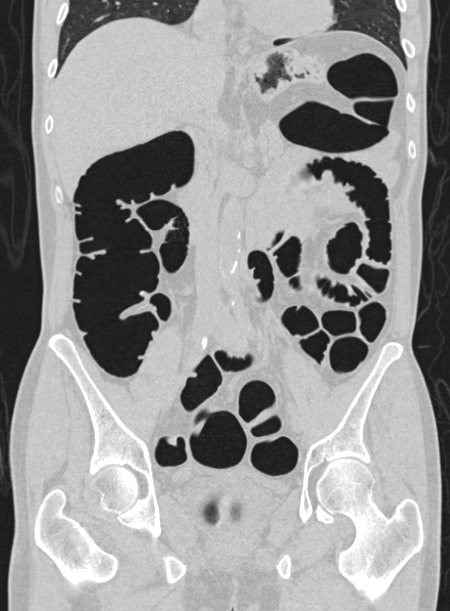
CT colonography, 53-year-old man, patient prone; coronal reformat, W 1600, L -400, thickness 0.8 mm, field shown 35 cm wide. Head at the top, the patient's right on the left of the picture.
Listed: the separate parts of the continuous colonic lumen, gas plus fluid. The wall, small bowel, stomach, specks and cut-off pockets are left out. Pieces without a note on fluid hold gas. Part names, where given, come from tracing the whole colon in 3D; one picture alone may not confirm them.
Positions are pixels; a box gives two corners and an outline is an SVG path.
The open lumen of the colon shows in 8 places.
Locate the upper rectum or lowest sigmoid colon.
Near the midline, x1=190 y1=411 x2=246 y2=468, 3.7 cm wide.
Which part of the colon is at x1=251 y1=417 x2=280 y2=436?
Sigmoid colon, 1.1 cm wide.
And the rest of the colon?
Stretch from the right colic (hepatic) flexure to the cecum, on the patient's right, outline M174 131L192 143L188 180L173 182L160 194L152 190L139 203L114 201L129 210L124 221L137 220L151 238L149 248L138 252L153 253L158 263L155 288L140 290L143 298L117 316L124 320L150 312L157 328L136 356L141 360L136 371L117 376L92 355L84 339L88 332L75 315L73 304L81 302L74 298L75 275L82 274L78 260L107 252L80 250L94 237L77 236L75 217L82 212L76 207L82 206L74 202L75 192L100 159Z, 4.5 cm wide.
Sigmoid colon, near the midline, x1=239 y1=381 x2=274 y2=421, 2.3 cm wide.
Sigmoid colon, on the patient's left, x1=251 y1=437 x2=297 y2=474, 2.6 cm wide.
Transverse colon near the left colic (splenic) flexure, on the patient's left, x1=280 y1=101 x2=392 y2=151, 3.5 cm wide.
Left colic (splenic) flexure, on the patient's left, x1=328 y1=53 x2=396 y2=97, 3.2 cm wide.
Junction of the sigmoid and descending colon, on the patient's left, x1=330 y1=337 x2=367 y2=371, 2.4 cm wide.